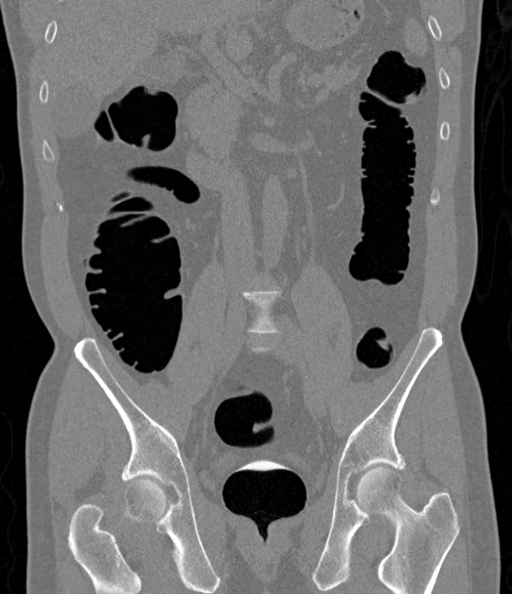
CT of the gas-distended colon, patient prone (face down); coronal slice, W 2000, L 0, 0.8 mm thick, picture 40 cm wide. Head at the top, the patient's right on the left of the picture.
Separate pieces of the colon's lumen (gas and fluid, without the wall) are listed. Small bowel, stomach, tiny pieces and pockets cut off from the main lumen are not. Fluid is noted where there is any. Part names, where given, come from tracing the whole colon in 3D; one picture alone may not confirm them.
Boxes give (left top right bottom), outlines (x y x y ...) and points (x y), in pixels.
The open lumen of the colon shows in 9 places.
Cecum near the ascending colon, on the patient's right, at (86 214 181 372): 5.3 cm wide. Hepatic flexure, on the patient's right, at outline (102 112 104 112 107 118 112 133 112 137 110 139 106 139 103 137 95 127 95 124): 1.1 cm wide. Transverse colon running into the hepatic flexure, on the patient's right, at (109 87 176 150): 3.3 cm wide. Upper cecum or lowest ascending colon, on the patient's right, at (112 198 150 210): 1.1 cm wide. Sigmoid colon, near the midline, at (215 393 272 446): 3.0 cm wide. Rectum, near the midline, at outline (274 470 290 471 299 477 304 486 305 499 303 507 296 513 271 520 266 526 264 539 258 524 250 516 236 513 226 506 223 490 234 473): 3.9 cm wide, gas-filled; some tagged residue lies along the wall. Transverse colon near the splenic flexure, on the patient's left, at (349 92 415 284): 3.8 cm wide. Junction of the sigmoid and descending colon, on the patient's left, at outline (375 328 380 329 384 334 383 337 375 340 376 343 386 351 390 350 390 346 391 349 388 353 389 357 385 365 380 367 369 367 358 358 357 348 358 344 369 330): 1.8 cm wide. Splenic flexure, on the patient's left, at outline (390 51 398 52 407 66 420 69 424 76 424 82 418 93 415 89 411 91 403 96 402 102 390 99 385 94 369 87 367 83 379 58 385 52): 3.0 cm wide.